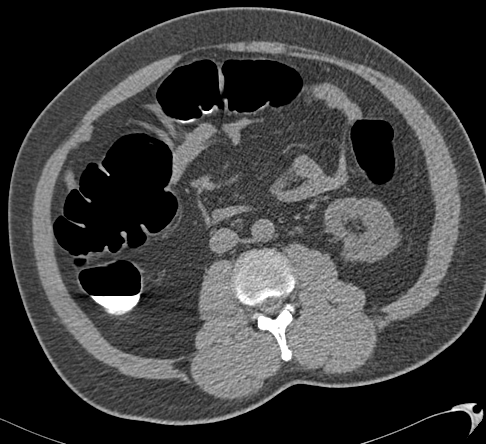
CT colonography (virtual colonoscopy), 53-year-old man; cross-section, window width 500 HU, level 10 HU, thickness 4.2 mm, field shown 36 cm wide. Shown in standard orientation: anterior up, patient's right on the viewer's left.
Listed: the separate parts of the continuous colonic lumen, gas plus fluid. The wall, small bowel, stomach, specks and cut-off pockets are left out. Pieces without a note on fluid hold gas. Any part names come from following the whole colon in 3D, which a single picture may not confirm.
In pixels: boxes by their left, top, right and bottom edges, outlines as x,y pairs in turn, points as (x, y).
The fluid lies against the posterior wall of the bowel, so the patient is supine (lying on the back).
The slice lies about 6 cm above the iliac crests. Colon lumen: 5 pieces.
Cecum near the ascending colon, on the patient's right, at outline (134,135,144,135,144,143,150,147,161,142,170,153,170,172,161,189,175,200,173,215,155,231,140,221,137,224,144,239,139,244,130,244,128,231,121,229,117,234,122,241,115,250,105,243,100,250,72,253,60,243,55,224,61,217,82,230,88,226,65,214,69,195,75,190,87,204,92,204,93,199,81,190,88,166,94,165,109,177,111,173,103,164,108,153,121,139): 4.3 cm wide. Cecum-ascending junction, on the patient's right, at (l=80, t=262, r=139, b=309): 3.1 cm wide, about 25% fluid, contrast-tagged, about 880 HU, up to 13 mm deep, fluid at (l=93, t=293, r=138, b=309). Transverse colon, on the patient's right, at (l=158, t=61, r=220, b=118): 3.0 cm wide, gas-filled; some tagged residue lies along the wall. Transverse colon, near the midline, at (l=223, t=61, r=299, b=110): 3.4 cm wide. Descending colon, on the patient's left, at (l=352, t=121, r=392, b=181): 2.5 cm wide.